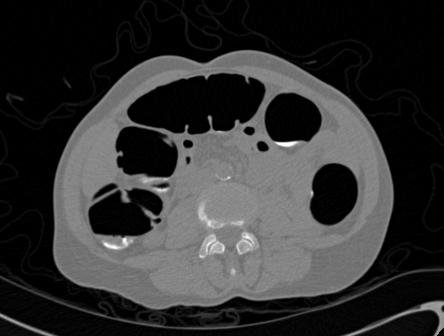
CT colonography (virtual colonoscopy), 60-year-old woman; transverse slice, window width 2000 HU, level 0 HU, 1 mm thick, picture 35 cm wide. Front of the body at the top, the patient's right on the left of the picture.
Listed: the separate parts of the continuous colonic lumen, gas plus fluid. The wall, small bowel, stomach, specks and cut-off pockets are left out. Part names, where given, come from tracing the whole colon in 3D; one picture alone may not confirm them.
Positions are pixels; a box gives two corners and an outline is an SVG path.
Position: supine (face up), as the fluid layers on the posterior side.
Level: about 4 cm above the top of the iliac crests. 6 separate pieces of colon lumen.
1. Right colic (hepatic) flexure running into the ascending colon, on the patient's right: outline M133 189L156 195L161 201V209L155 214L139 204L143 214L149 219L151 228L139 234L138 238L122 249H108L94 236L89 210L117 191L122 203H130L128 191Z; 3.7 cm wide; fluid fills about 20%, contrast-tagged, about 240 HU, up to 14 mm deep, fluid at x1=94 y1=233 x2=138 y2=250.
2. Ascending colon near the right colic (hepatic) flexure, on the patient's right: x1=95 y1=184 x2=115 y2=197; 0.4 cm wide; filled with gas.
3. Transverse colon near the right colic (hepatic) flexure, on the patient's right: x1=116 y1=127 x2=176 y2=183; 3.6 cm wide; fluid fills about 10%, contrast-tagged, about 240 HU, up to 9 mm deep, fluid at x1=134 y1=173 x2=169 y2=183.
4. Transverse colon, near the midline: x1=128 y1=74 x2=264 y2=133; 3.6 cm wide; gas-filled, no fluid.
5. Transverse colon, on the patient's left: x1=265 y1=93 x2=320 y2=146; 3.9 cm wide; 5% of it is fluid, contrast-tagged, about 870 HU, up to 5 mm deep, fluid at x1=274 y1=140 x2=303 y2=146.
6. Descending colon, on the patient's left: x1=311 y1=164 x2=356 y2=224; 3.4 cm wide; gas-filled, no fluid.
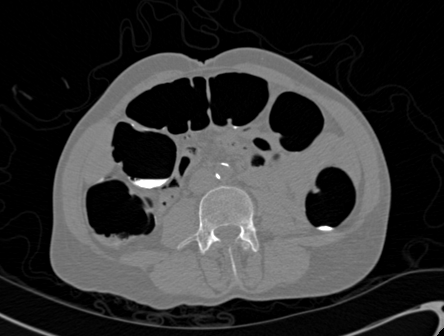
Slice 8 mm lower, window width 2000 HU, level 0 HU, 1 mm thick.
The open lumen of the colon shows in 5 places.
1. Ascending colon near the right colic (hepatic) flexure, on the patient's right: x1=87 y1=180 x2=154 y2=237; 3.6 cm wide; no fluid.
2. Transverse colon near the right colic (hepatic) flexure, on the patient's right: x1=112 y1=122 x2=175 y2=187; 4.0 cm wide; about 10% fluid, contrast-tagged, about 1190 HU, up to 9 mm deep, fluid at x1=133 y1=177 x2=167 y2=187.
3. Transverse colon, near the midline: x1=126 y1=73 x2=268 y2=133; 3.6 cm wide; no fluid.
4. Transverse colon, on the patient's left: x1=270 y1=92 x2=323 y2=150; 3.5 cm wide; gas-filled, no fluid.
5. Descending colon, on the patient's left: x1=306 y1=167 x2=354 y2=226; 2.8 cm wide; gas-filled; some tagged residue lies along the wall.
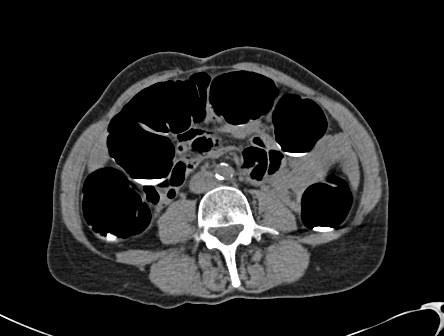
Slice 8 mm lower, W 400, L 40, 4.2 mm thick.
Colon lumen: 6 pieces.
1. Ascending colon near the right colic (hepatic) flexure, on the patient's right: outline M104 169L120 173L126 179L128 191L139 197L132 209L135 226L142 208L146 207L149 218L140 231L124 232L108 239L94 221L87 220L83 205L85 182L93 173Z; 3.7 cm wide; under 5% fluid, contrast-tagged, about 510 HU, up to 6 mm deep, fluid at x1=106 y1=232 x2=117 y2=239.
2. Transverse colon near the right colic (hepatic) flexure, on the patient's right: outline M169 81L176 89L177 82L190 83L200 101L202 89L203 112L197 118L190 113L187 127L176 132L167 120L164 131L129 117L143 131L165 137L156 141L173 150L168 161L170 167L162 179L142 183L111 155L110 125L143 90Z; 3.3 cm wide; under 5% fluid, tagged bright, near 970 HU, up to 5 mm deep, fluid at x1=135 y1=178 x2=162 y2=183.
3. Transverse colon, near the midline: x1=211 y1=72 x2=274 y2=123; 3.7 cm wide; no fluid.
4. Transverse colon, on the patient's left: outline M288 96H294L296 98L275 120L274 114L277 107L281 101Z; 0.7 cm wide; gas only.
5. Transverse colon, on the patient's left: x1=275 y1=100 x2=325 y2=156; 3.1 cm wide; a little fluid, tagged bright, near 820 HU, up to 4 mm deep, fluid at x1=287 y1=152 x2=304 y2=156.
6. Descending colon, on the patient's left: x1=302 y1=184 x2=349 y2=227; 3.0 cm wide; gas-filled; some tagged residue lies along the wall.